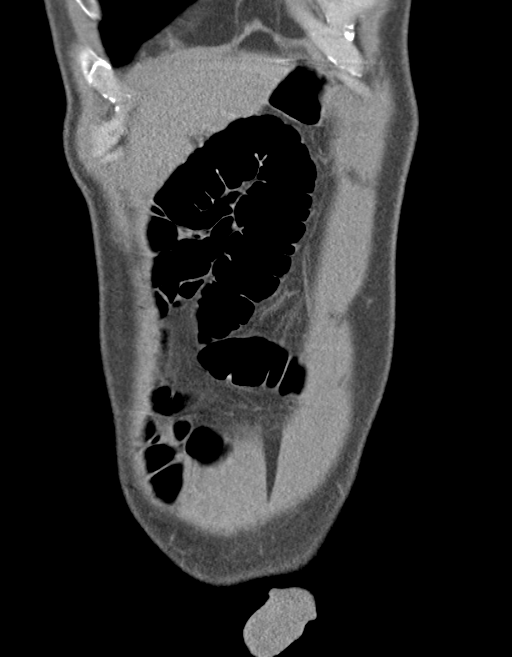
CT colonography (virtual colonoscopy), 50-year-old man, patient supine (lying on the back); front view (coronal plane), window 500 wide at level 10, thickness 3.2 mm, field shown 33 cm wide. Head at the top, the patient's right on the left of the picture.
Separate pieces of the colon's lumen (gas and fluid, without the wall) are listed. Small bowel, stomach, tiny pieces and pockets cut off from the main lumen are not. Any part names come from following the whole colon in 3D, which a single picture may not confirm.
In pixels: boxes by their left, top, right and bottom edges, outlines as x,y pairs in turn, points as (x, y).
8 separate pieces of colon lumen.
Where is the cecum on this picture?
On the patient's right, (l=151, t=446, r=170, b=469), 1.1 cm wide, no fluid; on the patient's right, (l=156, t=467, r=178, b=494), 1.2 cm wide, gas-filled, no fluid; on the patient's right, (l=190, t=431, r=209, b=451), 1.1 cm wide, no fluid.
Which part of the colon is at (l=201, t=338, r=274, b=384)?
Transverse colon, 2.4 cm wide, filled with gas.
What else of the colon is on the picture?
Hepatic flexure running into the ascending colon, on the patient's right, (l=152, t=219, r=174, b=248), 1.4 cm wide, gas-filled, no fluid.
Transverse colon running into the hepatic flexure, across the midline, outline (264,116,295,132,313,166,312,188,302,192,309,197,302,207,307,214,298,220,303,230,288,242,291,253,279,252,289,261,283,273,270,274,277,280,271,293,254,300,237,292,252,306,244,323,237,320,223,336,202,339,204,292,219,283,216,262,233,260,227,246,246,228,238,223,237,205,256,182,268,184,258,176,269,154,260,158,253,150,255,173,236,186,227,185,215,166,223,189,213,196,202,186,210,204,201,208,190,199,198,214,189,223,176,223,156,200,213,137,235,122), 3.6 cm wide, gas-filled, no fluid.
Transverse colon, near the midline, (l=268, t=351, r=285, b=384), 0.7 cm wide, no fluid.
Transverse colon, near the midline, (l=282, t=368, r=298, b=391), 0.7 cm wide, gas only.